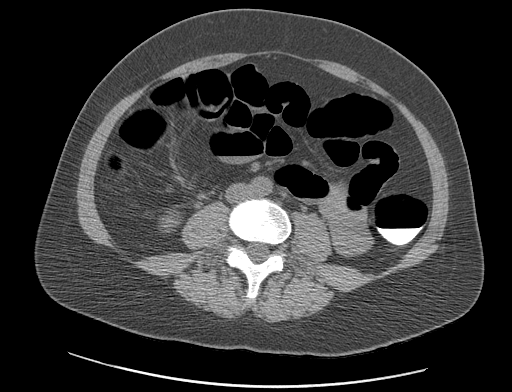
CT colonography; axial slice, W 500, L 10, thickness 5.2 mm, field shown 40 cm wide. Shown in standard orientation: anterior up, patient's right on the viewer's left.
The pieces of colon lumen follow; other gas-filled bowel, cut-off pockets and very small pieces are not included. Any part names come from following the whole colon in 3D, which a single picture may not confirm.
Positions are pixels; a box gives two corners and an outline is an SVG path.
Patient supine (lying on the back): fluid settles along the posterior wall.
Height: about 2 cm above the iliac crests. 5 separate pieces of colon lumen.
1. Cecum-ascending junction, on the patient's right: x1=124 y1=114 x2=158 y2=145; 2.1 cm wide; gas only.
2. Cecum, on the patient's right: x1=199 y1=85 x2=227 y2=100; 1.0 cm wide; gas-filled, no fluid.
3. Transverse colon, on the patient's left: x1=308 y1=95 x2=389 y2=136; 3.1 cm wide; gas only.
4. Descending colon, on the patient's left: x1=378 y1=200 x2=421 y2=244; 3.0 cm wide; 40% of it is fluid, tagged bright, near 740 HU, up to 16 mm deep, fluid at x1=378 y1=225 x2=421 y2=244.
5. Descending colon, on the patient's left: x1=418 y1=203 x2=426 y2=220; 0.6 cm wide; gas-filled, no fluid.